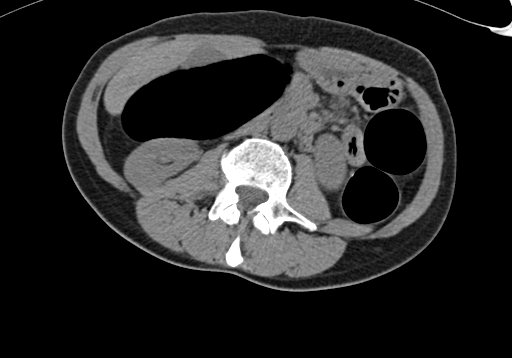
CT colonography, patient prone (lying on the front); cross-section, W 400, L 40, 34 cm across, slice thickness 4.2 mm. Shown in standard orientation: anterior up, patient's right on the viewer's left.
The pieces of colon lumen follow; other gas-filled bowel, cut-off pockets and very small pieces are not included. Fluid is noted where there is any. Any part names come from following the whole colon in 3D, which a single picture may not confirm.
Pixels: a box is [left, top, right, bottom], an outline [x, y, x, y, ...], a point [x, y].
The slice lies about 5 cm above the iliac crests. The open lumen of the colon shows in 3 places.
Transverse colon running into the right colic (hepatic) flexure, on the patient's right, at [124, 56, 283, 138]: 4.5 cm wide. Descending colon, on the patient's left, at [344, 168, 397, 221]: 3.2 cm wide. Transverse colon, on the patient's left, at [365, 110, 424, 173]: 3.8 cm wide.